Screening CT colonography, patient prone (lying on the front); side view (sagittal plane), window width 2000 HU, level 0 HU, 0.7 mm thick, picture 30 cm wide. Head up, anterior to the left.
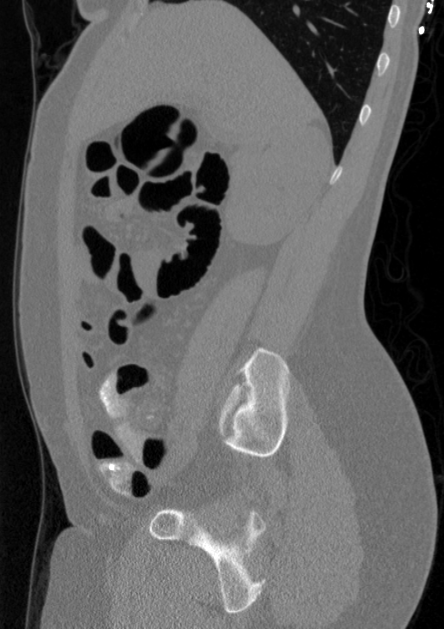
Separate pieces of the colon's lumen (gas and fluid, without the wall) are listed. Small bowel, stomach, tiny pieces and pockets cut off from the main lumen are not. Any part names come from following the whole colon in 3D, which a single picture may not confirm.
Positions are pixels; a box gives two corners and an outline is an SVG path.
The plane lies 5 cm right of the midline. One piece of colon lumen.
1. Transverse colon: outline M161 105L177 111L176 118L169 123L164 133L167 138L179 145V134L185 121L190 122L195 136L181 150L180 163L172 172L152 175V171L166 160L174 147L165 146L157 150L141 166H137L125 155L122 133L139 115Z; 2.5 cm wide; gas-filled, no fluid.